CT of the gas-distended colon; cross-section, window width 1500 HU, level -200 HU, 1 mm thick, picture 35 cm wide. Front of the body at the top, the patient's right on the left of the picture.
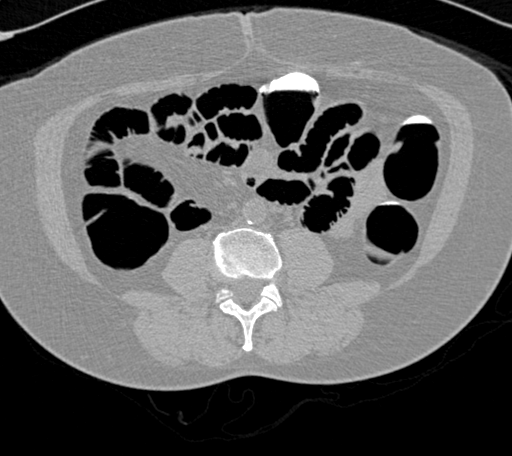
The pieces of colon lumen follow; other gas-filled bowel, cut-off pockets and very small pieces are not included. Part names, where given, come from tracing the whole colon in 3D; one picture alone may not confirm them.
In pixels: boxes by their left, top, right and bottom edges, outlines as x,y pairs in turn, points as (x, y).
The fluid lies against the anterior wall of the bowel, so the patient is prone (lying on the front).
Level: about 4 cm above the iliac crests. 4 separate pieces of colon lumen.
Ascending colon near the right colic (hepatic) flexure, on the patient's right, at (l=83, t=194, r=167, b=268): 4.3 cm wide, gas only. Transverse colon, on the patient's left, at (l=261, t=72, r=318, b=146): 3.1 cm wide, 30% of it is fluid, contrast-tagged, about 880 HU, up to 16 mm deep, fluid at (l=261, t=72, r=318, b=95). Descending colon, on the patient's left, at (l=367, t=201, r=417, b=253): 3.1 cm wide, fluid fills about 5%, contrast-tagged, about 450 HU, up to 3 mm deep, fluid at (l=380, t=201, r=397, b=205). Transverse colon, on the patient's left, at (l=384, t=115, r=438, b=199): 3.4 cm wide, fluid fills about 5%, contrast-tagged, about 840 HU, up to 8 mm deep, fluid at (l=403, t=115, r=431, b=125).